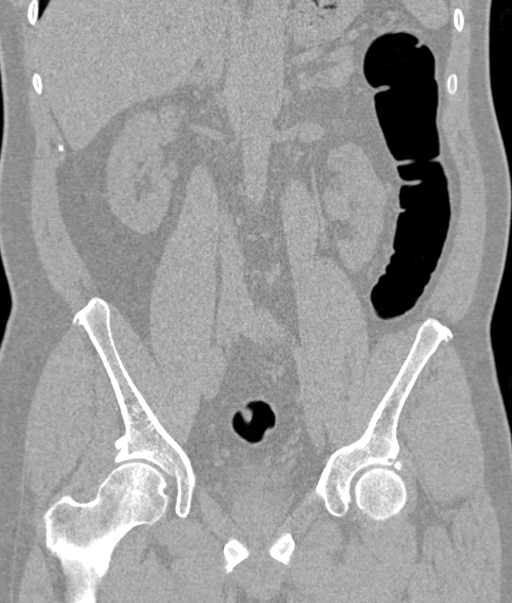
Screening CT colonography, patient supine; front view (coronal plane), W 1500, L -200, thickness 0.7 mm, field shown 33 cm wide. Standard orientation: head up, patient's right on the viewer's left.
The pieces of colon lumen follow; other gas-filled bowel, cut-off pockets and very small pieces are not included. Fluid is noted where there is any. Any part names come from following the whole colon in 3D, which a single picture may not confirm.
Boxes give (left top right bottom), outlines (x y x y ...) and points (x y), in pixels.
2 separate pieces of colon lumen.
1. Rectum, near the midline: outline (251 402 263 402 267 404 274 417 272 426 268 426 263 431 261 437 255 441 242 437 235 429 233 423 237 413 240 414 245 424 249 424 252 421 253 411 252 408 248 406); 1.4 cm wide.
2. Descending colon running into the left colic (splenic) flexure, on the patient's left: outline (396 33 410 34 417 40 413 46 424 45 433 58 438 153 429 161 440 165 445 178 449 217 440 253 421 293 403 313 383 318 374 307 371 294 396 251 397 222 400 213 406 211 401 206 400 191 404 185 422 182 419 178 401 177 398 167 415 161 398 160 393 155 380 124 375 96 391 87 373 86 364 71 367 51 375 40); 3.7 cm wide.